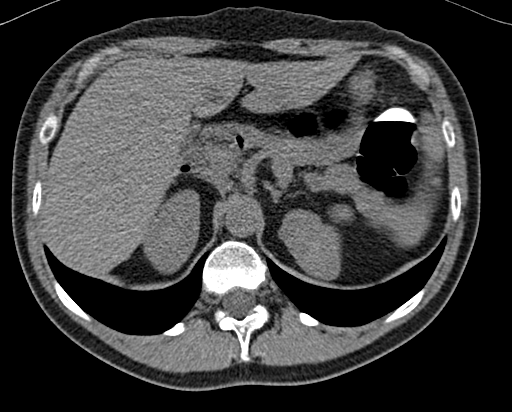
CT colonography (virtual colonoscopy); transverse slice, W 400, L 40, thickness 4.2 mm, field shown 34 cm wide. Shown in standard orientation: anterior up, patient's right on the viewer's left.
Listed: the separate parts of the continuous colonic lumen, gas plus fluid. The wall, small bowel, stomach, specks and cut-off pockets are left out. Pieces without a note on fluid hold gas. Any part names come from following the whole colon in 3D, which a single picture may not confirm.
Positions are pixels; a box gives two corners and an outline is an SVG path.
Position: prone (lying on the front), as the fluid layers on the front side.
Height: about 13 cm above the iliac crests. Colon lumen: one piece.
1. Left colic (splenic) flexure, on the patient's left: x1=358 y1=109 x2=414 y2=191; 3.0 cm wide; 10% of it is fluid, contrast-tagged, about 920 HU, up to 10 mm deep, fluid at x1=375 y1=109 x2=412 y2=123.